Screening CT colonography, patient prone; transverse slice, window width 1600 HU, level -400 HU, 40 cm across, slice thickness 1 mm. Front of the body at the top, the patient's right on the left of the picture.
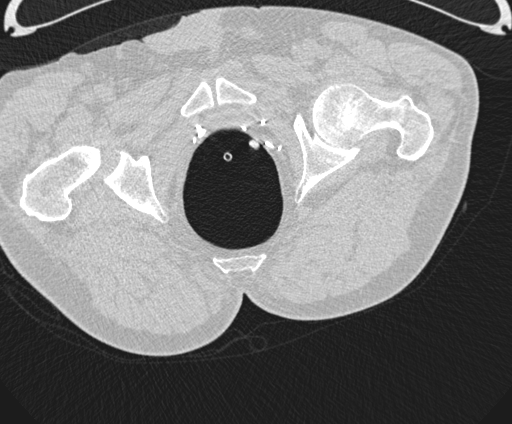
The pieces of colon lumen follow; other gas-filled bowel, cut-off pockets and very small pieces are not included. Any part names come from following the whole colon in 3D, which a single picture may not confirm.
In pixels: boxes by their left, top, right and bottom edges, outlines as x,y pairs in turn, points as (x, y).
Height: about 17 cm below the top of the iliac crests. The open lumen of the colon shows in one place.
Rectum, near the midline, at (l=183, t=130, r=282, b=248): 7.5 cm wide, gas-filled; some tagged residue lies along the wall.